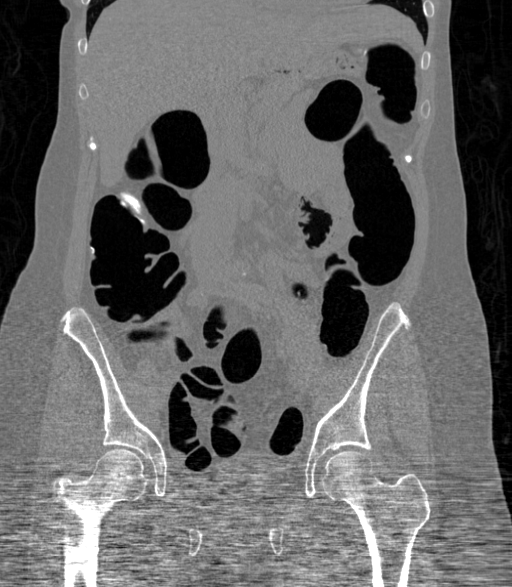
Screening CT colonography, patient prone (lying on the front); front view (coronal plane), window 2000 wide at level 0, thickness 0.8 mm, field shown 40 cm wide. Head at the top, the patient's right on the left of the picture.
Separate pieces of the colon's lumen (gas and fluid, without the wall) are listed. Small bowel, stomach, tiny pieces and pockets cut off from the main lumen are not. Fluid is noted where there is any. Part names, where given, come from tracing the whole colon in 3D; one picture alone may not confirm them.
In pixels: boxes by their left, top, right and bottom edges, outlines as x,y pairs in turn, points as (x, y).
13 separate pieces of colon lumen.
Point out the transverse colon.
On the patient's right, (l=143, t=183, r=190, b=229), 2.6 cm wide; on the patient's right, (l=152, t=111, r=209, b=187), 3.9 cm wide; on the patient's left, (l=305, t=80, r=361, b=140), 3.6 cm wide; on the patient's left, (l=344, t=126, r=414, b=284), 4.5 cm wide; splenic flexure running into the transverse colon, on the patient's left, (l=366, t=45, r=415, b=122), 3.4 cm wide.
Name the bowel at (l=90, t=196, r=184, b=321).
Ascending colon near the cecum, 3.9 cm wide, gas, with bright residue at its wall.
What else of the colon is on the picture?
Ascending colon, on the patient's right, (l=120, t=193, r=140, b=212), 0.8 cm wide, fluid-filled, almost no gas, tagged (1090 HU).
Hepatic flexure, on the patient's right, outline (142,139,152,169,151,172,144,177,133,177,127,171,126,166,130,154,138,148,138,144), 1.8 cm wide.
Upper cecum or lowest ascending colon, on the patient's right, (l=130, t=332, r=152, b=340), 0.6 cm wide.
Sigmoid colon, on the patient's right, outline (221,407,226,407,234,412,229,415,229,418,227,418,224,422,219,423,217,426,233,434,239,442,239,447,237,450,227,456,221,456,218,454,212,445,211,431,214,425,213,415), 1.9 cm wide.
Sigmoid colon, near the midline, (l=222, t=330, r=260, b=382), 2.9 cm wide.
Sigmoid colon, near the midline, (l=270, t=408, r=302, b=454), 2.0 cm wide.
Junction of the sigmoid and descending colon, on the patient's left, (l=320, t=270, r=368, b=356), 3.5 cm wide.